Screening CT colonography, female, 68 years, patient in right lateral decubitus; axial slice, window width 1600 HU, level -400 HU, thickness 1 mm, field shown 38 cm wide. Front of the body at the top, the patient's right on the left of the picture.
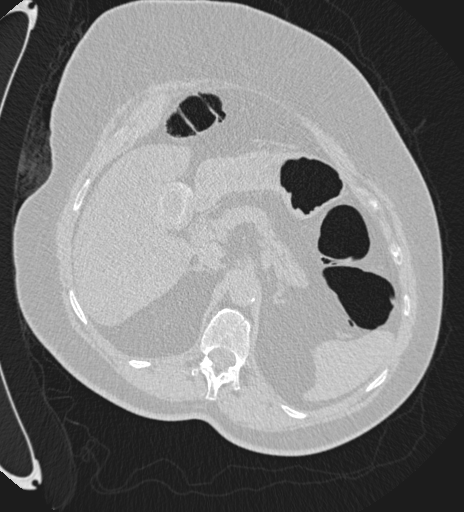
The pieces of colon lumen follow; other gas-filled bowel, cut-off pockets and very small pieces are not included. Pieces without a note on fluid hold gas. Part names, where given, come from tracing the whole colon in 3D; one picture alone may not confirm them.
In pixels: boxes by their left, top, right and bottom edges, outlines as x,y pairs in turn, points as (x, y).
Height: about 12 cm above the iliac crests. The open lumen of the colon shows in 4 places.
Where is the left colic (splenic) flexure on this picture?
On the patient's left, (l=318, t=205, r=369, b=258), 3.7 cm wide; descending colon running into the left colic (splenic) flexure, on the patient's left, (l=323, t=267, r=393, b=328), 3.9 cm wide.
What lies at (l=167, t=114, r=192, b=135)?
Transverse colon running into the hepatic flexure, 1.2 cm wide.
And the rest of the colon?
Transverse colon near the hepatic flexure, near the midline, outline (201,94,216,97,220,103,220,110,224,113,224,116,222,118,209,103,206,102,205,104,208,110,215,117,206,128,198,130,182,111,180,104,189,97,197,97,203,101), 1.9 cm wide.
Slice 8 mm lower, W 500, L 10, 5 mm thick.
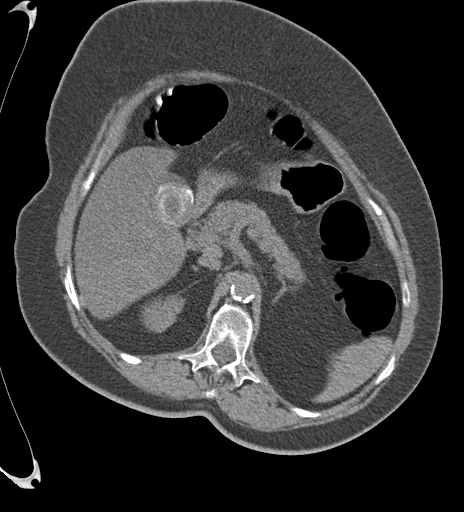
Colon lumen: 4 pieces.
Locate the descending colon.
On the patient's left, (l=347, t=282, r=393, b=329), 3.2 cm wide.
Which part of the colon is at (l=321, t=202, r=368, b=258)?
Left colic (splenic) flexure, 3.5 cm wide.
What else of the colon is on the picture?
Transverse colon running into the hepatic flexure, on the patient's right, (l=157, t=85, r=226, b=143), 3.9 cm wide, a little fluid, tagged (350 HU), up to 7 mm deep, fluid at (l=157, t=97, r=165, b=105).
Transverse colon, on the patient's left, (l=279, t=119, r=300, b=141), 1.6 cm wide.
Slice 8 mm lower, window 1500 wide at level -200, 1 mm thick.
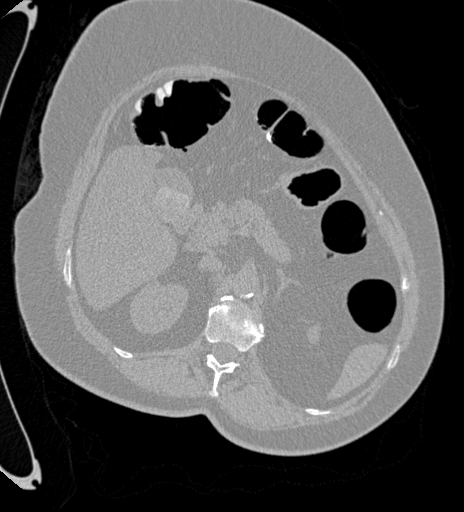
The open lumen of the colon shows in 5 places.
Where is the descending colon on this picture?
On the patient's left, (l=348, t=280, r=395, b=331), 3.7 cm wide.
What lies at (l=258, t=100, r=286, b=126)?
Transverse colon, 1.6 cm wide.
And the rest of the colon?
Transverse colon running into the hepatic flexure, on the patient's right, (l=135, t=79, r=229, b=150), 4.0 cm wide, 5% of it is fluid, tagged bright, near 440 HU, up to 14 mm deep, fluid at (l=157, t=81, r=173, b=100).
Transverse colon, on the patient's left, outline (290,111,299,115,305,123,305,128,301,132,302,136,306,136,307,132,311,130,321,138,322,146,313,155,303,157,292,155,273,142,275,127), 2.2 cm wide.
Transverse colon near the left colic (splenic) flexure, on the patient's left, (l=322, t=200, r=365, b=253), 3.3 cm wide.